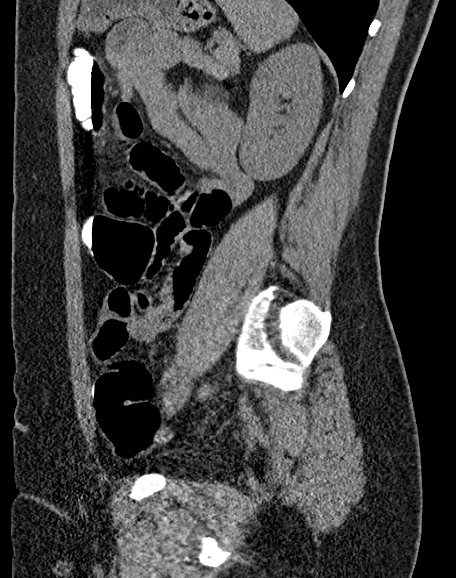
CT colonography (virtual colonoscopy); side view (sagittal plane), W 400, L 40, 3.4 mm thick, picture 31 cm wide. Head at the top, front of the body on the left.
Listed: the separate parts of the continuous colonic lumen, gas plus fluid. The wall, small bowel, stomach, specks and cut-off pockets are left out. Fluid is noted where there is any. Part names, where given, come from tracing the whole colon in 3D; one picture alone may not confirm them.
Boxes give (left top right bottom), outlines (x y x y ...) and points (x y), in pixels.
Position: prone (lying on the front), as the fluid layers on the anterior side.
The plane lies 5 cm left of the midline. Colon lumen: 3 pieces.
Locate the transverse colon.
(68 62 101 128), 2.0 cm wide, 75% of it is fluid, contrast-tagged, about 780 HU, up to 19 mm deep, fluid at (68 62 94 128); (83 217 152 283), 3.3 cm wide, 10% of it is fluid, contrast-tagged, about 620 HU, up to 9 mm deep, fluid at (83 217 95 251).
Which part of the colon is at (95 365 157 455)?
Sigmoid colon, 2.9 cm wide.